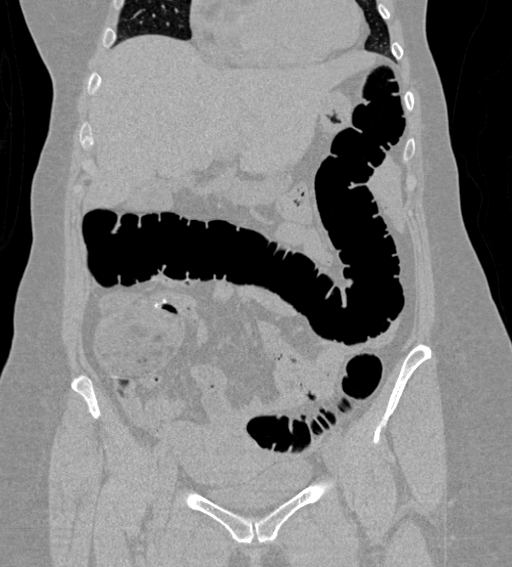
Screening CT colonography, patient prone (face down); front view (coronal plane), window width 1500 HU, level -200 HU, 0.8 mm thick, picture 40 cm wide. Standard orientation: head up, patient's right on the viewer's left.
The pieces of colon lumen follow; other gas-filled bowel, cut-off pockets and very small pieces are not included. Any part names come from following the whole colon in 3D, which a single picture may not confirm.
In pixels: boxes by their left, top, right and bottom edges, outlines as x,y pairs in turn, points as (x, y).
5 separate pieces of colon lumen.
Transverse colon, across the midline, at outline (382,67,393,75,386,80,397,84,390,94,399,96,403,130,395,143,386,142,387,149,378,146,384,154,378,165,366,162,372,169,367,180,351,180,347,188,365,186,370,192,377,208,371,217,382,219,387,231,382,236,390,235,395,250,390,255,398,259,392,276,403,304,393,319,386,317,384,331,350,344,325,338,276,292,237,284,225,273,201,279,186,270,184,278,173,278,163,263,149,278,127,286,119,273,110,286,96,279,83,234,86,214,114,213,109,232,115,234,126,214,135,215,140,228,145,215,156,214,160,222,161,213,173,213,187,226,196,220,207,229,210,221,220,220,236,231,257,232,268,246,276,245,273,256,284,251,282,260,289,252,305,256,316,277,323,274,332,282,323,298,336,287,345,308,346,289,354,280,345,277,350,265,322,221,315,179,329,156,338,157,331,151,336,135,348,128,363,132,353,124,353,113,371,101,363,91): 4.0 cm wide, filled with gas. Cecum, on the patient's right, at (l=95, t=294, r=180, b=382): 5.1 cm wide, filled with fluid, untagged (0 HU). Sigmoid colon, near the midline, at (l=247, t=417, r=309, b=451): 2.1 cm wide, gas-filled, no fluid. Sigmoid colon, on the patient's left, at (l=320, t=409, r=334, b=423): 0.5 cm wide, no fluid. Junction of the sigmoid and descending colon, on the patient's left, at (l=342, t=354, r=381, b=397): 2.6 cm wide, gas-filled, no fluid.